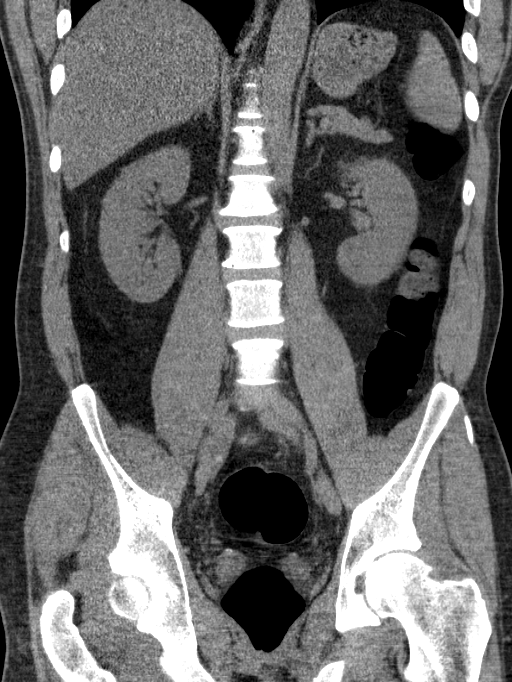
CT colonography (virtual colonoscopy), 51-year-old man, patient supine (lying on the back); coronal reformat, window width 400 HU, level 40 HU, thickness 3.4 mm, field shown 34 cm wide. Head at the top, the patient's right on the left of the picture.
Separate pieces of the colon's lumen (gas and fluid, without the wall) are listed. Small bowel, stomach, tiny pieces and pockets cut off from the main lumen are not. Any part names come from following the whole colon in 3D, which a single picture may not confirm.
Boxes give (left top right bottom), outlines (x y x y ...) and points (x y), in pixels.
Colon lumen: 4 pieces.
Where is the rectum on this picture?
Near the midline, outline (263 569 274 572 289 592 298 597 302 606 280 634 277 643 268 649 256 646 246 628 224 606 227 597 245 576), 3.9 cm wide, filled with gas.
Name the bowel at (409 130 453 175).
Descending colon, 1.7 cm wide, no fluid.
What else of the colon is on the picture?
Sigmoid colon near the rectum, near the midline, (221 469 305 542), 3.6 cm wide, gas only.
Descending colon near the sigmoid colon, on the patient's left, outline (432 296 434 304 427 336 413 382 395 405 384 413 372 412 368 402 373 406 385 406 366 394 365 376 369 373 367 365 372 353 379 349 388 332 413 341 408 333 390 325 394 301 397 298 405 300 400 304 405 311 409 302 430 304), 3.1 cm wide, no fluid.